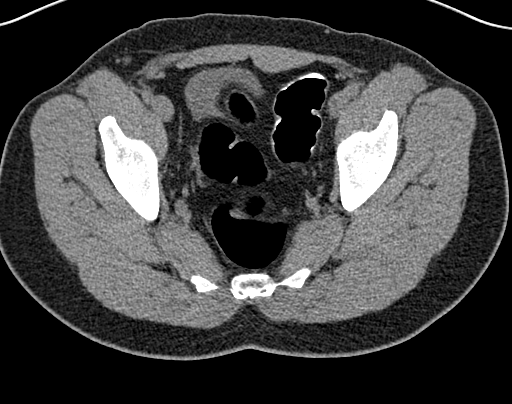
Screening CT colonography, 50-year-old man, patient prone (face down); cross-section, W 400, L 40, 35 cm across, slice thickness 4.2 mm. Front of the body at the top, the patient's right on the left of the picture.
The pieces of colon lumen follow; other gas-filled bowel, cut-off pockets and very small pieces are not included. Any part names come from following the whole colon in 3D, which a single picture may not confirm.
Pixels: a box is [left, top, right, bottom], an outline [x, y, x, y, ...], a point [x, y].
Level: about 10 cm below the iliac crests. The open lumen of the colon shows in 3 places.
Sigmoid colon, near the midline, at [202, 126, 261, 180]: 2.0 cm wide, gas-filled, no fluid. Upper rectum or lowest sigmoid colon, near the midline, at [213, 212, 282, 266]: 3.0 cm wide, filled with gas. Sigmoid colon, on the patient's left, at [274, 74, 323, 159]: 2.6 cm wide, a little fluid, contrast-tagged, about 690 HU, up to 5 mm deep, fluid at [303, 74, 323, 80].
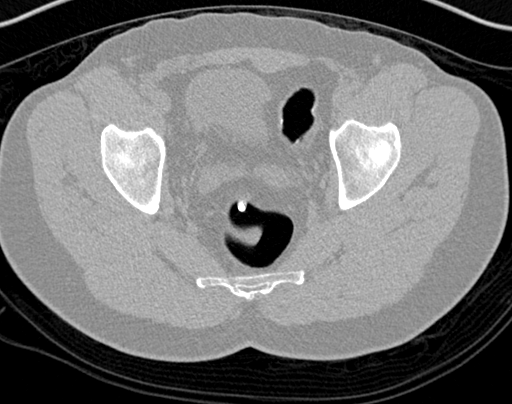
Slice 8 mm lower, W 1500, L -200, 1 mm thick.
Colon lumen: 2 pieces.
Rectum near the sigmoid colon, near the midline, at outline [235, 203, 241, 213, 246, 211, 249, 204, 260, 212, 275, 213, 290, 220, 292, 231, 288, 242, 267, 265, 252, 266, 242, 261, 229, 248, 227, 244, 233, 242, 252, 249, 263, 234, 261, 223, 240, 225, 232, 220, 230, 211]: 2.0 cm wide, gas-filled; some tagged residue lies along the wall. Sigmoid colon, on the patient's left, at [283, 89, 313, 141]: 1.9 cm wide, gas-filled, no fluid.
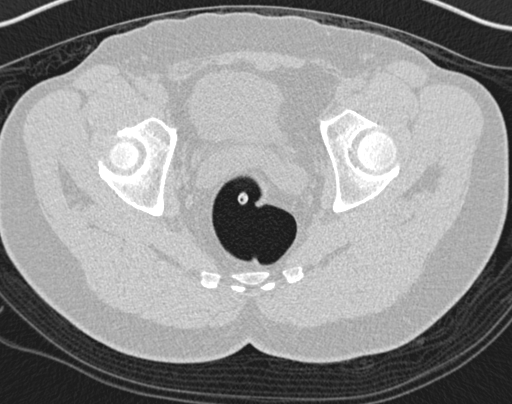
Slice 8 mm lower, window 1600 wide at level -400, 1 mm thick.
One piece of colon lumen.
Rectum, near the midline, at [213, 178, 295, 263]: 3.6 cm wide, no fluid.